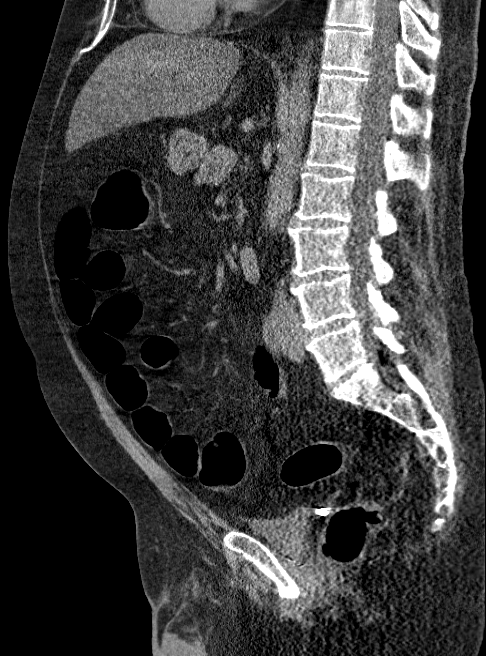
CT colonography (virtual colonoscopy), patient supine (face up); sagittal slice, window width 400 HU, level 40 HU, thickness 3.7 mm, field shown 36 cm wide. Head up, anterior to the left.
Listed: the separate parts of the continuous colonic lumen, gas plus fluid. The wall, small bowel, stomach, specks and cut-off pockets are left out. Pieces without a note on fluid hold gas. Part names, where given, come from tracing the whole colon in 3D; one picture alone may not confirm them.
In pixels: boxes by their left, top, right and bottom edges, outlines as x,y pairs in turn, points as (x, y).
The plane lies 1 cm right of the midline. The open lumen of the colon shows in 4 places.
1. Loop of colon: (l=92, t=185, r=144, b=228); 2.9 cm wide.
2. Loop of colon: (l=201, t=433, r=243, b=484); 2.4 cm wide.
3. Loop of colon: (l=282, t=445, r=338, b=484); 2.2 cm wide.
4. Loop of colon: outline (346,512,367,517,370,515,376,521,359,520,362,524,362,536,359,546,350,557,348,555,346,558,341,558,332,552,328,538,331,531,330,527,335,517); 2.4 cm wide.